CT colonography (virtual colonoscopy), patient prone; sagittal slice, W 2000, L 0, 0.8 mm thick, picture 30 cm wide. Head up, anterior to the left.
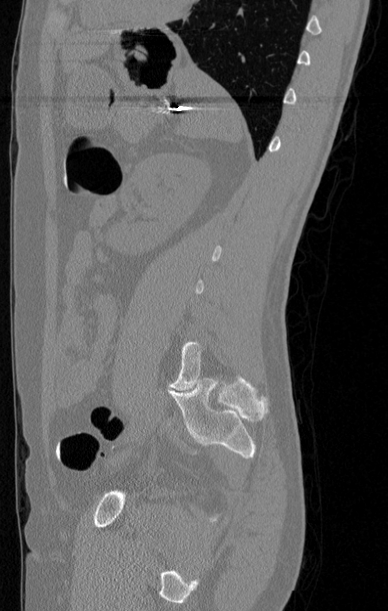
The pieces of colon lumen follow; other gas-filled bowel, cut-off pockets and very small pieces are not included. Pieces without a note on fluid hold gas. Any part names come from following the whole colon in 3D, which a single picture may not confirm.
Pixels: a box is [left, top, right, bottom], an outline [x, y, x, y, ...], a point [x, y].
The plane lies 4 cm left of the midline. Colon lumen: 3 pieces.
1. Colon: [56, 434, 98, 469]; 2.6 cm wide; 5% of it is fluid, contrast-tagged, about 890 HU, up to 4 mm deep, fluid at [56, 443, 60, 455].
2. Colon: [63, 138, 121, 193]; 3.3 cm wide; a little fluid, tagged bright, near 280 HU, up to 3 mm deep, fluid at [63, 160, 66, 178].
3. Colon: outline [100, 407, 104, 407, 109, 410, 109, 415, 107, 417, 108, 423, 114, 418, 119, 420, 121, 423, 121, 430, 112, 439, 106, 438, 104, 434, 101, 432, 101, 430, 97, 426, 95, 426, 91, 420, 93, 410]; 1.3 cm wide.